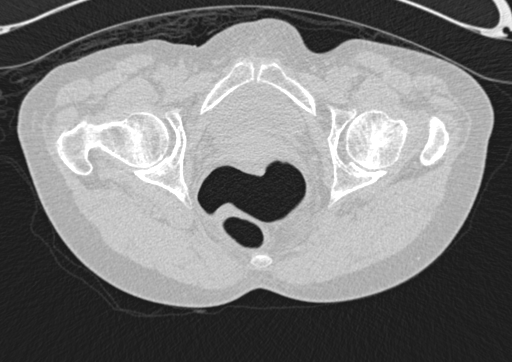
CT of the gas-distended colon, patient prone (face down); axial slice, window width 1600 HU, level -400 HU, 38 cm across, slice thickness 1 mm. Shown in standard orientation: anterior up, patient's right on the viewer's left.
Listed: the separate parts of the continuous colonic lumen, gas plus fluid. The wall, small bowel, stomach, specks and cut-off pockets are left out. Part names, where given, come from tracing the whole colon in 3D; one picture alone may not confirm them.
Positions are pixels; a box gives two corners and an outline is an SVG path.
Level: about 13 cm below the iliac crests. 2 separate pieces of colon lumen.
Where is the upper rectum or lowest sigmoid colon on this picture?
Rectum near the sigmoid colon, across the midline, x1=198 y1=162 x2=304 y2=221, 3.4 cm wide, no fluid; near the midline, x1=224 y1=218 x2=262 y2=246, 1.7 cm wide, no fluid.